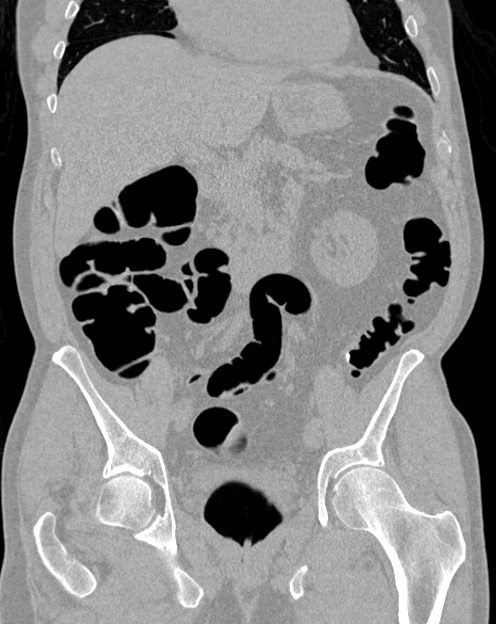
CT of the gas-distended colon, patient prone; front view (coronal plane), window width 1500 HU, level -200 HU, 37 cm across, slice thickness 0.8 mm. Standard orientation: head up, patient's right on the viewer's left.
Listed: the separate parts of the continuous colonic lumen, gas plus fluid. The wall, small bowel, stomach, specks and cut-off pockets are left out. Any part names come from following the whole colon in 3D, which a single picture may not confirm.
Positions are pixels; a box gives two corners and an outline is an SVG path.
11 separate pieces of colon lumen.
Ascending colon, on the patient's right, at outline M111 286H125L128 292L141 295L142 302H131L125 307L128 313L134 314L148 306L155 317L153 324L143 327L147 334L152 331L154 335L152 349L112 370L102 363L92 340L83 330V326L92 324L95 319H77L72 306L79 295L98 292L104 297Z: 3.9 cm wide, no fluid. Ascending colon, on the patient's right, at x1=78 y1=274 x2=103 y2=289: 0.9 cm wide, no fluid. Right colic (hepatic) flexure running into the ascending colon, on the patient's right, at x1=94 y1=207 x2=118 y2=233: 1.6 cm wide, filled with gas. Right colic (hepatic) flexure, on the patient's right, at x1=119 y1=165 x2=196 y2=226: 3.7 cm wide, no fluid. Ascending colon, on the patient's right, at x1=120 y1=361 x2=147 y2=377: 0.8 cm wide, filled with gas. Right colic (hepatic) flexure, on the patient's right, at outline M186 227L189 229V233L186 239L181 243L172 244L166 241L163 237L164 234H168L172 231H176Z: 1.0 cm wide, gas only. Sigmoid colon, near the midline, at x1=194 y1=407 x2=236 y2=446: 2.5 cm wide, gas only. Rectum, near the midline, at x1=205 y1=483 x2=280 y2=545: 3.9 cm wide, gas-filled, no fluid. Sigmoid-descending junction, on the patient's left, at outline M390 305H398L400 307V313L397 317L402 322L410 321L413 324L412 328L403 332V327L398 321L393 330L398 338L393 344L391 345L388 340H385L383 342L384 349L377 353L369 365L361 368L357 367L350 362V352L360 349L361 337L363 335L368 339L371 337L367 331L370 333L375 332L373 323L375 318L379 317L385 322L391 320Z: 1.4 cm wide, gas, with bright residue at its wall. Left colic (splenic) flexure running into the transverse colon, on the patient's left, at outline M401 107H406L411 112L416 139L424 151L421 172L417 176L407 174L403 177L404 182L392 181L384 188H376L367 180L366 165L371 157L379 156L377 143L393 131L387 124L396 115L395 109Z: 3.1 cm wide, almost all gas. Descending colon, on the patient's left, at x1=403 y1=219 x2=450 y2=296: 2.4 cm wide, gas only.